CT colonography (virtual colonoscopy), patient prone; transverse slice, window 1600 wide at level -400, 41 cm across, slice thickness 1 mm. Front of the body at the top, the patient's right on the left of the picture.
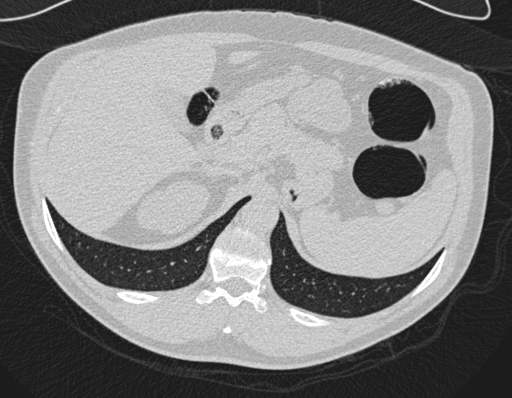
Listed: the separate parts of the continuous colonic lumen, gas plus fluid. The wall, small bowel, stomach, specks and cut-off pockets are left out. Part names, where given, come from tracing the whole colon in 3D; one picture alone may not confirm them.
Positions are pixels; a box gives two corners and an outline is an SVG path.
The slice lies about 16 cm above the iliac crests. Colon lumen: 3 pieces.
1. Transverse colon near the right colic (hepatic) flexure, on the patient's right: outline M201 92L206 96L207 102L209 104L211 102L213 105L208 106L205 104L203 106L205 111L208 110L207 114L201 123L195 124L190 121L187 110L193 96Z; 1.4 cm wide; gas-filled, no fluid.
2. Descending colon, on the patient's left: x1=353 y1=146 x2=424 y2=197; 4.0 cm wide; filled with gas.
3. Transverse colon near the left colic (splenic) flexure, on the patient's left: x1=369 y1=78 x2=434 y2=140; 4.5 cm wide; almost all gas.